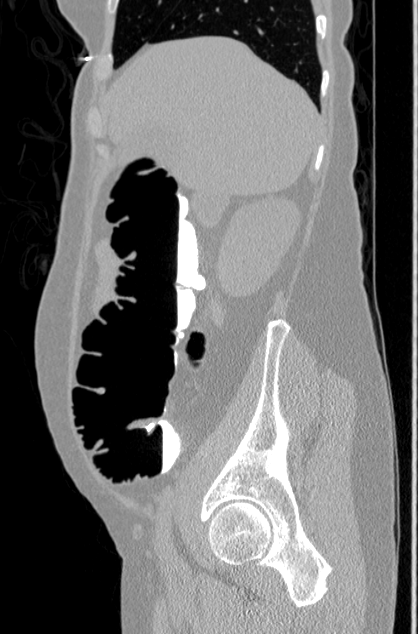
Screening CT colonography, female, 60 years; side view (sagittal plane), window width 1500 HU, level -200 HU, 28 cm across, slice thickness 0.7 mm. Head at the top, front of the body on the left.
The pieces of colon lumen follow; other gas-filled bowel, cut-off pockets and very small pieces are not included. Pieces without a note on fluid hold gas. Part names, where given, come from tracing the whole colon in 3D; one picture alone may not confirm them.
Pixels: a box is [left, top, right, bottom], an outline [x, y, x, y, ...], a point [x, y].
The fluid lies against the back wall of the bowel, so the patient is supine (face up).
The plane lies 9 cm right of the midline. One piece of colon lumen.
Stretch from the ascending colon to the cecum at outline [142, 159, 153, 166, 137, 176, 162, 169, 187, 202, 203, 285, 191, 287, 195, 307, 183, 336, 169, 344, 177, 365, 161, 414, 125, 425, 149, 436, 161, 423, 135, 422, 167, 421, 178, 439, 177, 455, 163, 473, 138, 472, 113, 481, 94, 462, 109, 451, 99, 449, 104, 439, 86, 448, 78, 432, 85, 427, 75, 423, 73, 389, 106, 392, 104, 386, 78, 381, 82, 356, 103, 354, 83, 348, 83, 332, 94, 320, 108, 323, 100, 312, 110, 302, 119, 310, 124, 308, 119, 299, 137, 302, 116, 291, 118, 276, 126, 275, 120, 267, 134, 270, 125, 262, 134, 261, 137, 252, 120, 257, 111, 245, 114, 228, 130, 218, 112, 222, 106, 212, 122, 173]: 4.7 cm wide, 15% of it is fluid, contrast-tagged, about 1160 HU, up to 20 mm deep, fluid at [173, 188, 203, 343], [173, 352, 177, 364] and outline [137, 421, 167, 421, 173, 432, 176, 434, 179, 444, 178, 452, 167, 471, 163, 473, 160, 472, 160, 455, 162, 454, 160, 448, 162, 446, 160, 444, 162, 443, 162, 430, 160, 427, 161, 423, 135, 422].